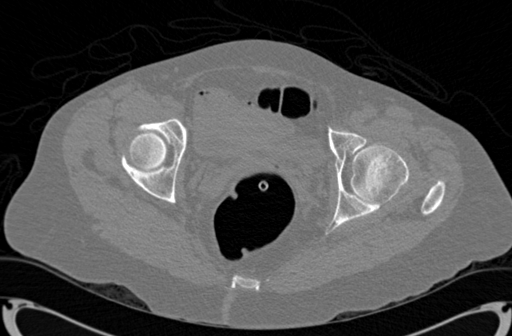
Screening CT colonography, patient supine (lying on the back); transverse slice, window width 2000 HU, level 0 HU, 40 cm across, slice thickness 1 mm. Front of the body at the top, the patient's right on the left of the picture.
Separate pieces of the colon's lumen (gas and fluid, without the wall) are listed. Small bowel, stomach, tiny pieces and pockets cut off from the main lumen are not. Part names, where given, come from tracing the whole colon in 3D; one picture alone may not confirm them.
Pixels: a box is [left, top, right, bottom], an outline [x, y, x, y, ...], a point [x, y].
The slice lies about 14 cm below the iliac crests. Colon lumen: 3 pieces.
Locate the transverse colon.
Near the midline, [258, 89, 279, 111], 1.2 cm wide, gas-filled, no fluid; on the patient's left, [281, 88, 309, 117], 2.0 cm wide, gas only.
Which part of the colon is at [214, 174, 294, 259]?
Rectum, 4.5 cm wide, no fluid.